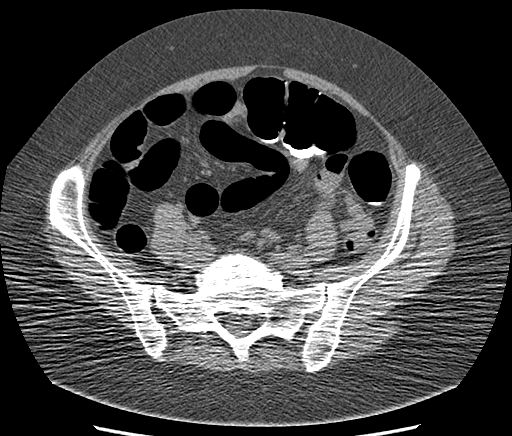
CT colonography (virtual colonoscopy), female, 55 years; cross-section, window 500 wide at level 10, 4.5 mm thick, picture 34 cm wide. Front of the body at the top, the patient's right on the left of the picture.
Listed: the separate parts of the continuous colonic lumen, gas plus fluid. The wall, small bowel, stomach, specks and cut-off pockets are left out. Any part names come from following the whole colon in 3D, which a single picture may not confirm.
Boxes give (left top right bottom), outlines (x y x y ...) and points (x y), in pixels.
Patient supine (face up): fluid settles along the posterior wall.
Height: about 5 cm below the iliac crests. 4 separate pieces of colon lumen.
1. Cecum near the ascending colon, on the patient's right: (91 169 127 225); 2.0 cm wide; filled with gas.
2. Transverse colon, near the midline: (244 79 282 142); 2.3 cm wide; gas-filled, no fluid.
3. Transverse colon, on the patient's left: (284 82 353 157); 3.1 cm wide; 10% of it is fluid, tagged (2200 HU), up to 11 mm deep, fluid at (284 142 324 157).
4. Sigmoid-descending junction, on the patient's left: (349 153 389 200); 2.5 cm wide; gas-filled; some tagged residue lies along the wall.